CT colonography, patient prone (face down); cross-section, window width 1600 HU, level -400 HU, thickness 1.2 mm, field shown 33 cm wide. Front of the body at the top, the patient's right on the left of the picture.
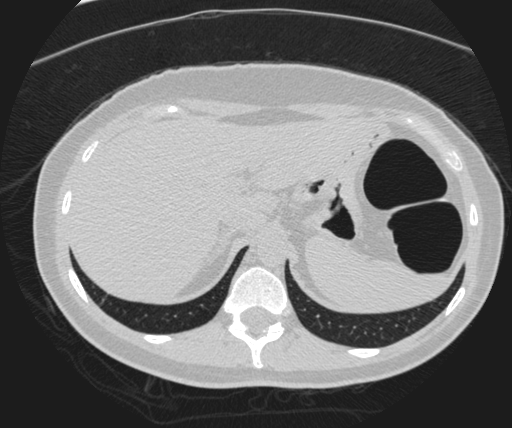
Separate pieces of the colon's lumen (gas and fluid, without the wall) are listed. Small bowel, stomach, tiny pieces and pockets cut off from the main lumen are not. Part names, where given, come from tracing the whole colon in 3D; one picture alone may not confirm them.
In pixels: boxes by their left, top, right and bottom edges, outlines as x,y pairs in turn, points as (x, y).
Level: about 15 cm above the iliac crests. The open lumen of the colon shows in 2 places.
1. Splenic flexure running into the transverse colon, on the patient's left: (l=364, t=140, r=446, b=208); 4.0 cm wide; no fluid.
2. Descending colon running into the splenic flexure, on the patient's left: (l=388, t=203, r=461, b=272); 4.1 cm wide; no fluid.
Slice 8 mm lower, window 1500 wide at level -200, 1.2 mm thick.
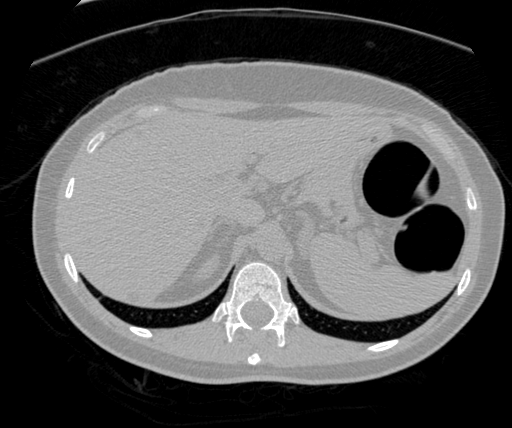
3 separate pieces of colon lumen.
1. Splenic flexure running into the transverse colon, on the patient's left: (l=363, t=142, r=429, b=216); 3.4 cm wide; gas-filled, no fluid.
2. Descending colon near the splenic flexure, on the patient's left: (l=395, t=205, r=463, b=271); 3.7 cm wide; gas-filled, no fluid.
3. Splenic flexure, on the patient's left: (l=429, t=169, r=438, b=193); 0.6 cm wide; gas-filled, no fluid.
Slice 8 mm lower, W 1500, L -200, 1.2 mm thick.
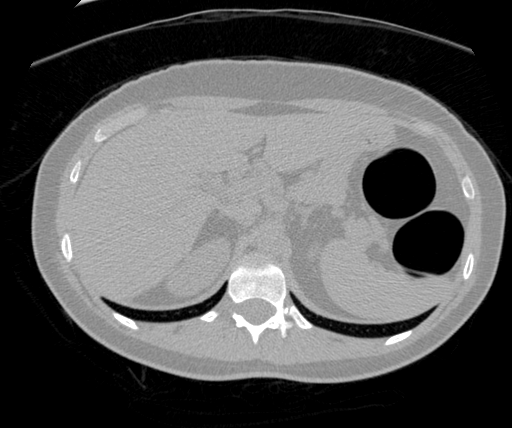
Colon lumen: 2 pieces.
1. Splenic flexure running into the transverse colon, on the patient's left: (l=363, t=149, r=435, b=218); 4.2 cm wide; filled with gas.
2. Descending colon near the splenic flexure, on the patient's left: (l=393, t=211, r=463, b=273); 3.8 cm wide; filled with gas.